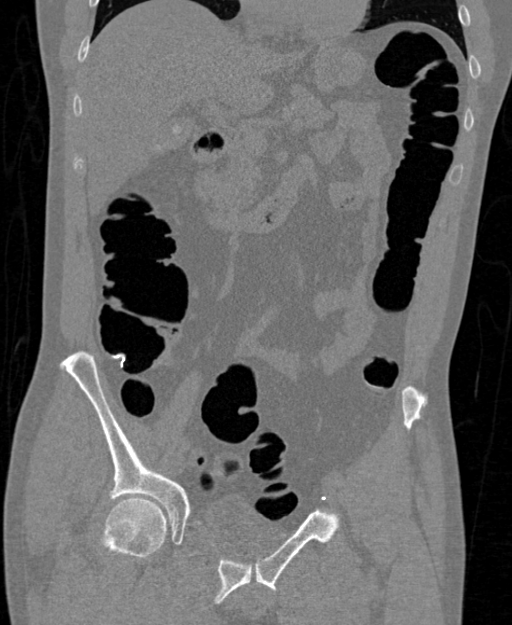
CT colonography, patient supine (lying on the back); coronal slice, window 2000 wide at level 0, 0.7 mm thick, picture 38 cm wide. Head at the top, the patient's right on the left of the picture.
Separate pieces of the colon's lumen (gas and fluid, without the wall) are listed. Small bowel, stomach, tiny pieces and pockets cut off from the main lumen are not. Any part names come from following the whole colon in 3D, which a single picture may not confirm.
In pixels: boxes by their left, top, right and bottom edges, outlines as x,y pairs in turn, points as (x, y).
8 separate pieces of colon lumen.
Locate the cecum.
On the patient's right, outline (104,305,139,319,162,337,163,348,147,368,139,372,128,372,124,370,126,353,117,351,116,355,122,355,112,356,114,353,105,348,100,322), 2.8 cm wide, gas-filled; some tagged residue lies along the wall.
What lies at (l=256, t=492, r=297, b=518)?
Sigmoid colon, 1.4 cm wide, filled with gas.
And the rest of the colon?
Ascending colon near the cecum, on the patient's right, (l=101, t=197, r=187, b=321), 4.0 cm wide, gas-filled, no fluid.
Sigmoid colon, near the midline, (l=202, t=365, r=257, b=442), 2.7 cm wide, gas-filled, no fluid.
Sigmoid colon, near the midline, outline (265,433,274,434,284,445,278,455,279,460,265,472,269,473,278,469,280,470,277,474,271,477,262,476,261,475,264,473,262,471,255,472,250,466,251,450,263,448,272,443,266,441,259,442,261,436), 1.7 cm wide, no fluid.
Sigmoid colon, near the midline, (l=266, t=483, r=285, b=490), 0.4 cm wide, filled with gas.
Junction of the sigmoid and descending colon, on the patient's left, (l=364, t=358, r=397, b=386), 1.9 cm wide, filled with gas.
Descending colon running into the left colic (splenic) flexure, on the patient's left, outline (401,32,426,33,441,46,444,59,455,69,457,81,441,86,456,88,456,108,431,114,454,115,457,133,451,146,429,142,434,148,449,150,451,162,440,182,424,235,413,238,420,248,410,299,403,308,390,309,376,302,373,289,377,269,390,249,390,186,406,156,404,141,414,138,409,130,416,123,411,119,412,105,417,101,410,95,412,88,443,62,442,58,429,61,406,85,382,82,375,70,376,60), 3.5 cm wide, no fluid.